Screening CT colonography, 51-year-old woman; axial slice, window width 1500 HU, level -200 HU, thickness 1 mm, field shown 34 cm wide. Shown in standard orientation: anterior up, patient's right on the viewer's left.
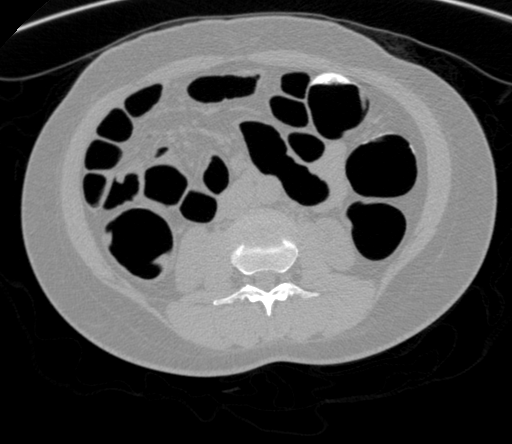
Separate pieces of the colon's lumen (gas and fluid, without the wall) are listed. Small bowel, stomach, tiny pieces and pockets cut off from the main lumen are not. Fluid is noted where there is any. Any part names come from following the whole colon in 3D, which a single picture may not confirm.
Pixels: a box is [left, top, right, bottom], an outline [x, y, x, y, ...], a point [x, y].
The fluid lies against the front wall of the bowel, so the patient is prone (lying on the front).
Height: about 7 cm above the iliac crests. 4 separate pieces of colon lumen.
Ascending colon, on the patient's right, at [107, 209, 171, 278]: 3.6 cm wide. Transverse colon, on the patient's left, at [308, 73, 363, 138]: 3.3 cm wide, 15% of it is fluid, tagged (560 HU), up to 9 mm deep, fluid at [312, 73, 354, 85]. Transverse colon, on the patient's left, at [346, 135, 415, 196]: 3.7 cm wide. Descending colon, on the patient's left, at [348, 203, 404, 259]: 3.3 cm wide.
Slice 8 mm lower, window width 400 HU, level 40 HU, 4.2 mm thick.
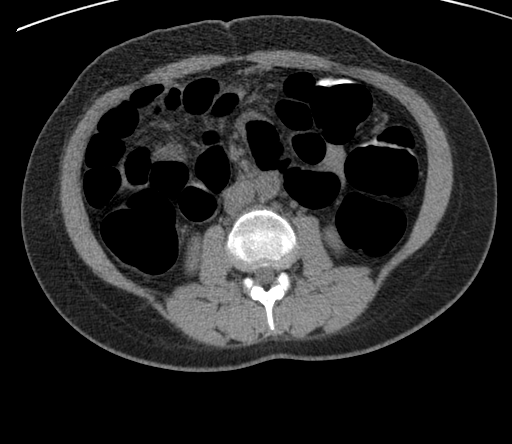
Colon lumen: 6 pieces.
Ascending colon, on the patient's right, at [102, 211, 175, 271]: 3.4 cm wide. Ascending colon, on the patient's right, at outline [144, 193, 153, 193, 168, 203, 171, 207, 172, 218, 165, 219, 131, 203, 131, 200, 135, 195]: 1.3 cm wide. Transverse colon, on the patient's left, at [312, 79, 370, 142]: 3.3 cm wide, 10% of it is fluid, tagged bright, near 280 HU, up to 7 mm deep, fluid at [318, 79, 355, 89]. Descending colon, on the patient's left, at [337, 194, 404, 253]: 2.5 cm wide. Transverse colon, on the patient's left, at [346, 147, 415, 192]: 2.9 cm wide. Transverse colon, on the patient's left, at [384, 129, 410, 144]: 0.9 cm wide.
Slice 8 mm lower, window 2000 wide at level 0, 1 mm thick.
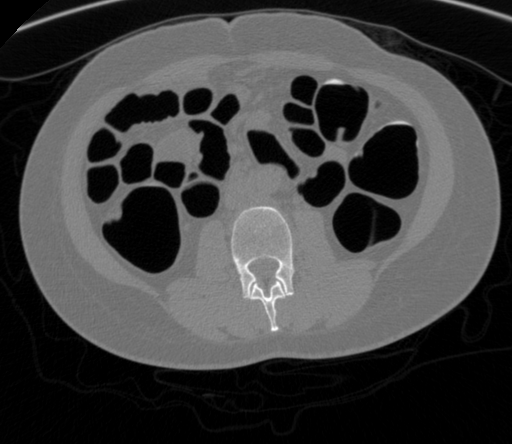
The open lumen of the colon shows in 4 places.
Ascending colon, on the patient's right, at [103, 187, 179, 272]: 4.1 cm wide. Transverse colon, on the patient's left, at [316, 79, 367, 140]: 2.9 cm wide, about 5% fluid, tagged bright, near 420 HU, up to 5 mm deep, fluid at [325, 79, 345, 85]. Descending colon, on the patient's left, at [333, 194, 399, 251]: 2.5 cm wide. Transverse colon, on the patient's left, at [349, 126, 417, 197]: 3.7 cm wide, gas, with bright residue at its wall.